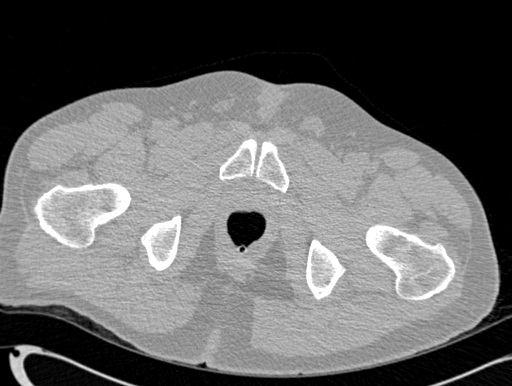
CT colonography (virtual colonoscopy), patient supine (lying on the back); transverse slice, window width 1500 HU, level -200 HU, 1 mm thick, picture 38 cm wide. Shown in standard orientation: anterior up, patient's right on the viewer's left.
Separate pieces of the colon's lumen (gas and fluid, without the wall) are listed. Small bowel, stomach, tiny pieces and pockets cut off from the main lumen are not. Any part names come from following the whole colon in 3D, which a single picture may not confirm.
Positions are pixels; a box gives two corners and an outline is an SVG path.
Level: about 17 cm below the iliac crests. The open lumen of the colon shows in one place.
1. Rectum, near the midline: x1=228 y1=212 x2=264 y2=246; 2.2 cm wide; gas-filled, no fluid.
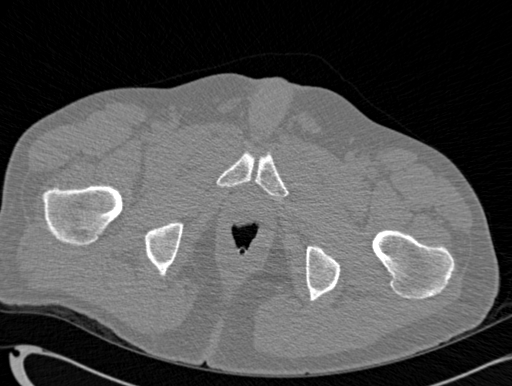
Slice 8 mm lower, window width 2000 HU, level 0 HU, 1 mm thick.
Colon lumen: one piece.
1. Rectum, near the midline: outline M253 224L256 226V231L254 236L250 240L248 246L246 248L244 245H241L239 247L234 238L232 228L235 227L239 229L246 226H251Z; 1.3 cm wide; gas-filled, no fluid.